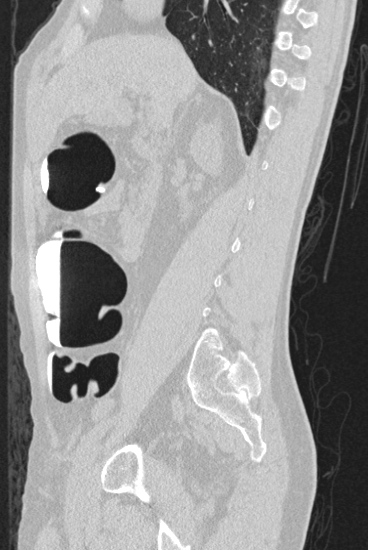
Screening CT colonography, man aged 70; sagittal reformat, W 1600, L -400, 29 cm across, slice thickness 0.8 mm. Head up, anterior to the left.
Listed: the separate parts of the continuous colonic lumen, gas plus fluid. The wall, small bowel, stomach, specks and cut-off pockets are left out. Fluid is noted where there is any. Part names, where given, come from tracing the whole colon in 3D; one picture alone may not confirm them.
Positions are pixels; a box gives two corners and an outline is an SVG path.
The fluid lies against the front wall of the bowel, so the patient is prone (face down).
The plane lies 4 cm right of the midline. Colon lumen: 4 pieces.
1. Colon: x1=36 y1=231 x2=126 y2=346; 5.7 cm wide; about 30% fluid, tagged (900 HU), up to 22 mm deep, fluid at x1=36 y1=231 x2=63 y2=345.
2. Colon: x1=40 y1=133 x2=114 y2=210; 4.3 cm wide; 5% of it is fluid, tagged bright, near 1920 HU, up to 9 mm deep, fluid at x1=40 y1=159 x2=50 y2=192.
3. Colon: outline M51 353L59 358L67 356L70 359V362L63 367L65 373L73 371L77 364L87 368L95 357L114 353L118 356L114 382L99 396L96 395L100 390L99 384L95 379L90 378L87 381L83 395L78 394V385L75 382L69 388L71 398L64 402L49 389L48 357Z; 2.1 cm wide; 5% of it is fluid, contrast-tagged, about 800 HU, up to 5 mm deep, fluid at x1=48 y1=353 x2=54 y2=388.
4. Colon: x1=64 y1=231 x2=79 y2=237; 0.6 cm wide.